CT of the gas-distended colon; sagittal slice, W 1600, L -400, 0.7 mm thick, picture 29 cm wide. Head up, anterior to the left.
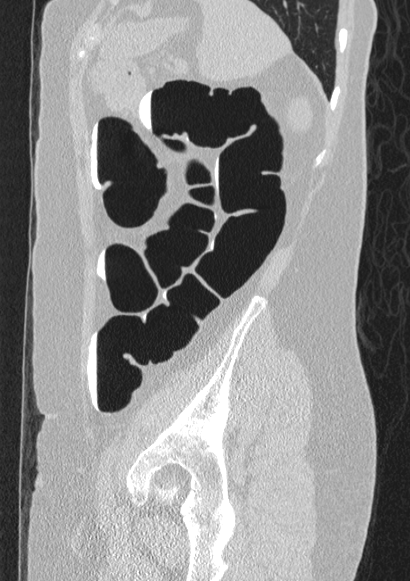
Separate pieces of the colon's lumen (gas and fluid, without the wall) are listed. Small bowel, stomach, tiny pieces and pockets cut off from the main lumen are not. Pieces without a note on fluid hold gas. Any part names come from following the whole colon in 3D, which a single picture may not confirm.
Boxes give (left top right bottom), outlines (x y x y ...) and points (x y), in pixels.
Patient prone (lying on the front): fluid settles along the anterior wall.
The plane lies 9 cm left of the midline. 8 separate pieces of colon lumen.
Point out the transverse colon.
(91 117 165 226), 3.7 cm wide, fluid fills about 5%, tagged bright, near 860 HU, up to 7 mm deep, fluid at (91 123 100 185); (97 244 156 312), 3.0 cm wide, 5% of it is fluid, contrast-tagged, about 1050 HU, up to 7 mm deep, fluid at (97 251 106 278); stretch from the descending colon to the transverse colon, outline (173 81 208 86 210 97 216 89 227 90 229 96 241 88 255 90 281 138 279 170 260 172 279 179 285 204 281 230 260 265 226 297 195 269 201 258 214 250 216 236 229 217 258 210 244 207 226 212 219 187 221 153 235 141 250 136 257 125 252 123 244 133 229 135 216 147 197 145 185 130 157 135 142 122 140 103 150 91), 3.7 cm wide, under 5% fluid, contrast-tagged, about 1130 HU, up to 11 mm deep, fluid at (139 91 153 130); outline (186 204 212 211 210 230 197 230 207 236 207 243 191 263 179 267 180 274 174 282 161 287 145 255 147 239 158 232 167 231 170 218), 2.9 cm wide; (164 139 183 150), 0.7 cm wide; (187 163 209 183), 1.3 cm wide; (190 186 213 204), 1.0 cm wide.
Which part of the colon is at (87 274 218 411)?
Sigmoid colon near the descending colon, 3.2 cm wide, about 10% fluid, tagged (1000 HU), up to 10 mm deep, fluid at (87 333 100 409).